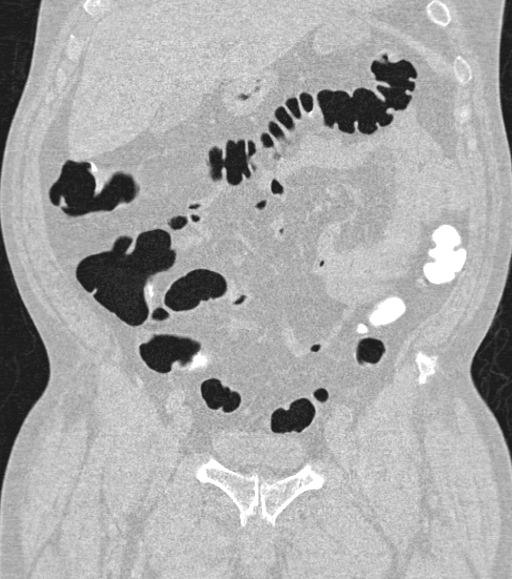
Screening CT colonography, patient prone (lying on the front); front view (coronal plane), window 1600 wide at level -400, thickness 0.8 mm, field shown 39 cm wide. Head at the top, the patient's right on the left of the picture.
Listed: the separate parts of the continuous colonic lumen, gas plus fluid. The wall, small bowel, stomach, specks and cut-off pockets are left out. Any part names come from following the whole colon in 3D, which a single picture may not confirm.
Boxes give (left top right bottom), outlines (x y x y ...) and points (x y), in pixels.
18 separate pieces of colon lumen.
1. Colonic loop, on the patient's right: outline (69 161 89 164 86 169 94 180 94 198 117 174 126 175 131 179 134 187 133 197 128 201 118 201 111 209 89 210 78 214 66 212 63 208 69 207 64 195 60 194 58 203 54 204 50 192 59 180 63 166); 2.6 cm wide; gas-filled; some tagged residue lies along the wall.
2. Colonic loop, on the patient's right: outline (157 229 169 235 168 249 173 251 174 259 167 268 147 275 142 286 146 317 140 324 129 324 97 300 96 287 89 291 82 285 77 268 88 256 112 251 120 237 131 241 124 251 125 255 131 254 140 234); 3.7 cm wide; gas only.
3. Colonic loop, on the patient's right: (140 335 207 372); 2.3 cm wide; 15% of it is fluid, tagged (550 HU), fluid at (188 352 207 369).
4. Colonic loop, on the patient's right: (153 308 167 318); 0.7 cm wide; filled with gas.
5. Colonic loop, on the patient's right: (165 269 225 310); 2.3 cm wide; gas only.
6. Colonic loop, on the patient's right: (201 379 239 411); 1.6 cm wide; gas-filled, no fluid.
7. Colonic loop, on the patient's right: outline (229 141 234 144 243 141 245 162 249 171 248 177 242 171 240 174 241 179 236 184 228 181 227 169 224 165 220 168 220 176 213 178 214 172 210 161 210 151 213 151 214 148 221 151 220 158 223 161 226 159 227 145); 1.6 cm wide; gas-filled, no fluid.
8. Colonic loop, near the midline: (262 133 272 146); 0.6 cm wide; filled with gas.
9. Colonic loop, near the midline: (270 122 282 137); 0.6 cm wide; gas-filled, no fluid.
10. Colonic loop, on the patient's left: (272 398 314 432); 1.9 cm wide; gas-filled, no fluid.
11. Colonic loop, near the midline: (276 107 292 127); 0.8 cm wide; no fluid.
12. Colonic loop, near the midline: (286 99 299 117); 0.7 cm wide; gas only.
13. Colonic loop, near the midline: (300 94 312 110); 0.7 cm wide; filled with gas.
14. Colonic loop, on the patient's left: (314 389 327 400); 0.8 cm wide; gas-filled, no fluid.
15. Colonic loop, on the patient's left: outline (402 60 408 62 416 74 407 78 413 87 403 91 410 96 405 107 395 109 389 106 385 109 392 118 389 123 381 125 376 121 376 128 369 134 359 129 357 119 352 123 351 132 340 129 336 121 331 125 326 123 318 99 319 92 344 91 352 98 355 90 363 88 385 102 385 96 377 87 392 87 387 81 376 79 372 64 374 61 386 64); 2.3 cm wide; no fluid.
16. Colonic loop, on the patient's left: (358 338 383 363); 1.7 cm wide; filled with gas.
17. Colonic loop, on the patient's left: (370 297 404 324); 1.6 cm wide; fluid-filled, almost no gas, tagged (790 HU).
18. Colonic loop, on the patient's left: outline (444 225 453 227 459 234 461 239 459 247 464 250 465 260 461 268 454 272 452 279 443 283 433 283 425 279 423 269 426 263 434 260 444 263 447 261 443 258 443 254 435 245 431 236 434 230); 1.9 cm wide; fluid-filled, almost no gas, tagged bright, near 720 HU.